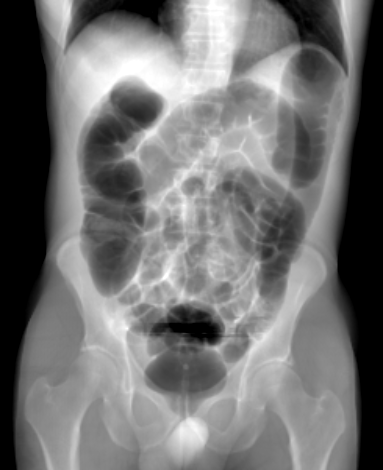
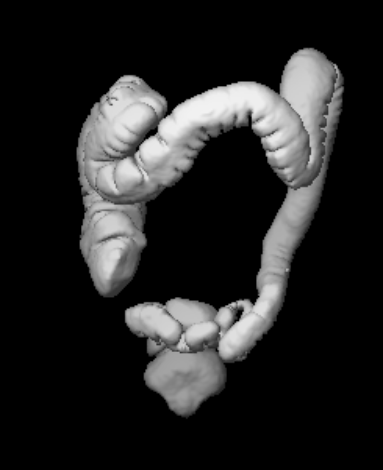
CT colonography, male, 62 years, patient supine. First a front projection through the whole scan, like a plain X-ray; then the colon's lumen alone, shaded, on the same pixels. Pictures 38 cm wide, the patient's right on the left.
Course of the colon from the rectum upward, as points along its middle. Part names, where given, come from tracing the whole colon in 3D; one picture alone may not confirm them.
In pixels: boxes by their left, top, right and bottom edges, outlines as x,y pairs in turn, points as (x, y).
Rectum: (180, 409) to (166, 376) to (173, 346) to (185, 332).
Rectosigmoid region: (185, 332) to (201, 324) to (205, 322).
Sigmoid colon: (205, 322) to (171, 317) to (143, 318) to (163, 323) to (190, 343) to (210, 334) to (225, 317) to (249, 314) to (235, 349) to (240, 340) to (265, 310) to (272, 296).
Sigmoid-descending junction: (272, 296) to (272, 279) to (276, 252) to (285, 234).
Descending colon: (285, 234) to (303, 201) to (311, 162) to (316, 122) to (316, 84).
Splenic flexure: (316, 84) to (306, 70) to (302, 106).
Transverse colon: (302, 106) to (301, 145) to (295, 172) to (286, 143) to (270, 110) to (232, 102) to (196, 116) to (173, 148) to (149, 176) to (120, 187) to (99, 166) to (113, 137) to (134, 118) to (140, 102).
Hepatic flexure: (140, 102) to (136, 106) to (107, 127).
Ascending colon: (107, 127) to (99, 162) to (111, 188).
Upper cecum or lowest ascending colon: (111, 188) to (110, 223).
Cecum: (110, 223) to (115, 250) to (115, 259).
Centerline length 170 cm. Lumen volume: 2,180 mL gas, 30 mL fluid. The lumen is widest in the cecum (4.6 cm). Above the iliac crests, the splenic flexure rises 17 cm and the hepatic flexure 12 cm.